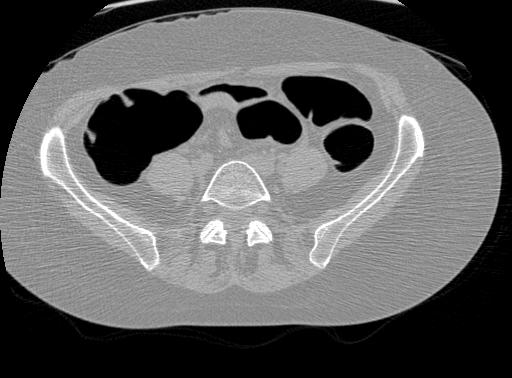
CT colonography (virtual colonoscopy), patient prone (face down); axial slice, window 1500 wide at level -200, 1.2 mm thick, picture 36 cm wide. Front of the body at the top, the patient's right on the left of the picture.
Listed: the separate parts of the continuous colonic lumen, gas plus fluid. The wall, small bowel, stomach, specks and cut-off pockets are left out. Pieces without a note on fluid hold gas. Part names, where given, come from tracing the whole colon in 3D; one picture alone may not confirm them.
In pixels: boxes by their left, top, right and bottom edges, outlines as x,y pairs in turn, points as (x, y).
Level: about 2 cm below the iliac crests. 5 separate pieces of colon lumen.
1. Ascending colon near the cecum, on the patient's right: outline (129,89,161,96,184,92,202,118,186,140,154,153,135,180,119,184,101,175,84,137,85,134,91,144,96,141,97,134,88,123,98,106,111,96,118,96,127,108,135,103,124,92); 4.3 cm wide.
2. Sigmoid colon, near the midline: outline (223,84,229,86,258,88,263,90,266,94,260,96,253,96,238,101,230,93,224,90,212,90,202,94,200,93,201,91,210,87); 1.0 cm wide.
3. Sigmoid colon, near the midline: (l=237, t=101, r=301, b=143); 2.4 cm wide.
4. Transverse colon, on the patient's left: (l=282, t=77, r=371, b=125); 2.8 cm wide.
5. Sigmoid-descending junction, on the patient's left: (l=324, t=125, r=372, b=171); 2.7 cm wide.